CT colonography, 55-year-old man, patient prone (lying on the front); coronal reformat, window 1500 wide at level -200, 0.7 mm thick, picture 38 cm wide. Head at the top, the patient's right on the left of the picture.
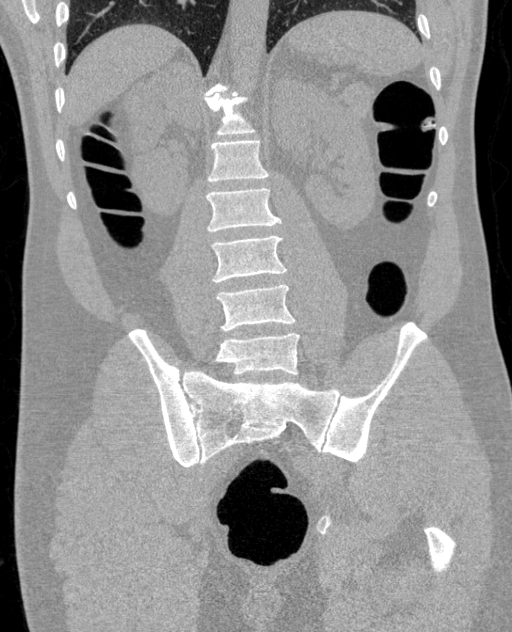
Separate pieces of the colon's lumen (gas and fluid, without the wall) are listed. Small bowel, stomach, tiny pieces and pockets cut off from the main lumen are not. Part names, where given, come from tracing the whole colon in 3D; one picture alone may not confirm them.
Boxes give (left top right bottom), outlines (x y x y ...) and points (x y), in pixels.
Colon lumen: 9 pieces.
Hepatic flexure running into the ascending colon, on the patient's right, at outline (86 136 90 136 97 141 105 143 117 150 117 154 121 159 122 168 85 160 83 158 82 143): 1.7 cm wide, filled with gas. Ascending colon near the hepatic flexure, on the patient's right, at outline (86 167 126 177 130 186 123 189 138 198 140 210 98 206 87 178): 2.3 cm wide, no fluid. Hepatic flexure, on the patient's right, at (92 127 111 139): 0.5 cm wide, no fluid. Ascending colon, on the patient's right, at (101 213 143 246): 2.0 cm wide, gas only. Rectum, near the midline, at (218 461 307 564): 5.1 cm wide, gas-filled, no fluid. Descending colon, on the patient's left, at (367 262 405 315): 2.7 cm wide, gas-filled, no fluid. Descending colon, on the patient's left, at (374 81 434 168): 3.2 cm wide, filled with gas. Descending colon, on the patient's left, at (380 173 423 198): 1.8 cm wide, filled with gas. Descending colon, on the patient's left, at (384 201 411 221): 1.4 cm wide, no fluid.